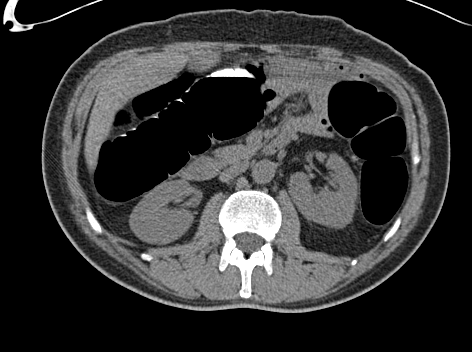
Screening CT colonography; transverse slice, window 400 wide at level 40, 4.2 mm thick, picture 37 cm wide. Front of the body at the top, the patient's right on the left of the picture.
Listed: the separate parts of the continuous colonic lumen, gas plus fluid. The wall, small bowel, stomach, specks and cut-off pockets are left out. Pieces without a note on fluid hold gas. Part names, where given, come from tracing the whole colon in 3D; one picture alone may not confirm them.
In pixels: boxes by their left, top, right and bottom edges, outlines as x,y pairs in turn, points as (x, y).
Patient prone: fluid settles along the anterior wall.
Height: about 9 cm above the top of the iliac crests. 4 separate pieces of colon lumen.
1. Colonic loop, on the patient's right: outline (227,69,248,72,256,85,262,114,250,128,225,138,216,137,213,130,206,131,209,144,205,149,192,153,186,147,188,157,181,166,173,172,165,168,164,178,126,199,109,198,100,192,95,176,105,144,113,148,118,138,128,137,129,132,152,119,161,120,160,114,175,102,187,106,185,94,211,74); 4.9 cm wide; a little fluid, tagged (730 HU), up to 8 mm deep, fluid at (l=209, t=69, r=250, b=78).
2. Colonic loop, on the patient's left: (l=330, t=82, r=394, b=136); 3.4 cm wide.
3. Colonic loop, on the patient's left: (l=352, t=118, r=404, b=157); 2.5 cm wide.
4. Colonic loop, on the patient's left: (l=362, t=158, r=406, b=222); 3.4 cm wide.